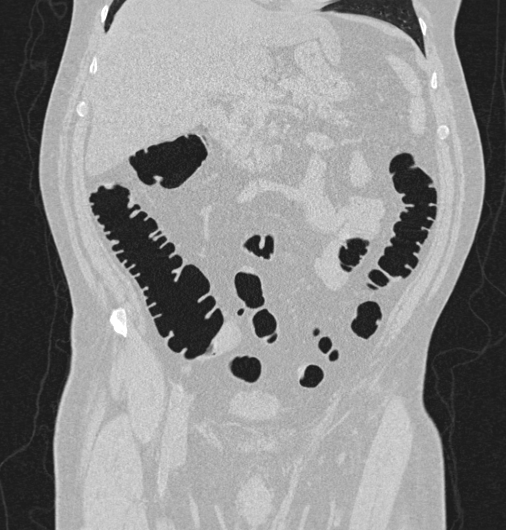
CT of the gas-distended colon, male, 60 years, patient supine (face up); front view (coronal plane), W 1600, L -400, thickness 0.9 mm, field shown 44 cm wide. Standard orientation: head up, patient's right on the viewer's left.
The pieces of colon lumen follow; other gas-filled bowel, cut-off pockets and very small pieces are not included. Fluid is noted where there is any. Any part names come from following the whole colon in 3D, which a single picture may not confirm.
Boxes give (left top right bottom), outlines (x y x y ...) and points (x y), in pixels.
10 separate pieces of colon lumen.
1. Stretch from the ascending colon to the cecum, on the patient's right: outline (116 185 128 190 129 210 139 207 130 219 142 211 144 222 151 218 156 224 147 237 164 237 159 249 173 245 167 257 177 255 181 264 170 271 172 280 186 265 207 279 208 291 196 302 211 296 214 305 203 318 218 309 222 323 204 352 192 358 185 356 186 346 175 351 168 345 175 335 171 329 165 336 159 332 155 319 162 313 152 315 149 308 157 303 147 304 149 287 135 278 140 272 131 273 135 263 120 261 117 254 124 250 113 250 120 241 107 237 111 231 93 211 91 195); 3.4 cm wide.
2. Transverse colon running into the hepatic flexure, on the patient's right: outline (189 135 198 137 206 155 185 180 177 186 165 187 161 184 163 177 158 174 152 176 152 183 140 179 130 162 131 156 135 156 140 150 146 154 150 146 170 143 181 136 188 139); 3.4 cm wide.
3. Sigmoid colon, near the midline: (231 357 260 381); 1.9 cm wide.
4. Sigmoid colon, near the midline: (235 273 263 307); 2.0 cm wide.
5. Sigmoid colon, near the midline: (253 309 275 336); 1.8 cm wide.
6. Sigmoid colon, on the patient's left: (300 365 322 386); 1.5 cm wide.
7. Sigmoid colon, on the patient's left: (319 337 331 352); 1.0 cm wide.
8. Sigmoid-descending junction, on the patient's left: (352 302 380 338); 1.8 cm wide.
9. Sigmoid-descending junction, on the patient's left: (369 270 388 285); 1.0 cm wide.
10. Descending colon near the sigmoid colon, on the patient's left: outline (401 154 411 156 413 163 408 168 421 170 431 181 427 186 435 191 435 203 431 201 427 204 435 207 434 218 428 215 425 218 432 221 429 227 420 226 421 231 426 230 426 237 421 243 418 240 414 242 418 250 412 254 417 262 413 267 407 263 403 265 410 270 405 277 391 275 378 264 385 249 393 245 391 238 396 237 394 225 402 220 401 213 415 206 403 201 406 194 396 189 393 181 395 172 390 171 392 159); 2.4 cm wide.